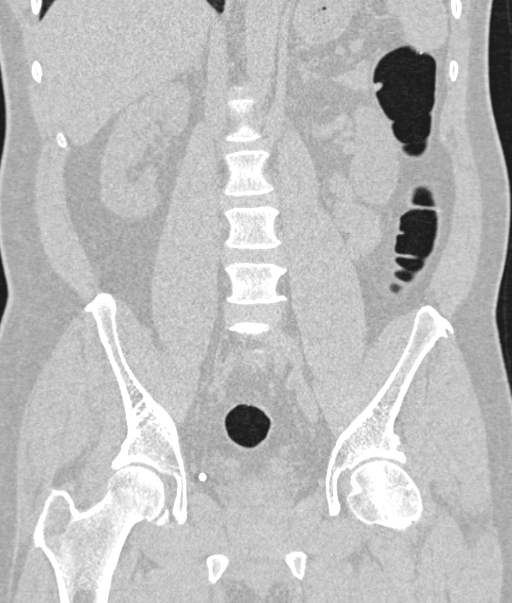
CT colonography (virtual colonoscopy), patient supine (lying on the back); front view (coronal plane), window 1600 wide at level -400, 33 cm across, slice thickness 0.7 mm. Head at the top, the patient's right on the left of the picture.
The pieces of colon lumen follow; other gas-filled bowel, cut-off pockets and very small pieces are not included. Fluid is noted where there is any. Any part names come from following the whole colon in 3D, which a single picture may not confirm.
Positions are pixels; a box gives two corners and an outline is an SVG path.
Colon lumen: 4 pieces.
1. Rectum, near the midline: x1=226 y1=406 x2=269 y2=446; 2.5 cm wide.
2. Descending colon near the splenic flexure, on the patient's left: x1=374 y1=47 x2=434 y2=153; 3.5 cm wide.
3. Descending colon, on the patient's left: x1=395 y1=210 x2=435 y2=280; 2.1 cm wide.
4. Descending colon, on the patient's left: x1=413 y1=189 x2=432 y2=205; 1.0 cm wide.